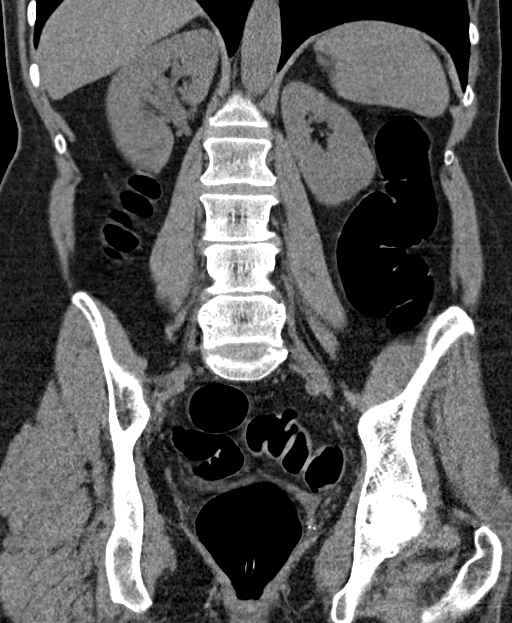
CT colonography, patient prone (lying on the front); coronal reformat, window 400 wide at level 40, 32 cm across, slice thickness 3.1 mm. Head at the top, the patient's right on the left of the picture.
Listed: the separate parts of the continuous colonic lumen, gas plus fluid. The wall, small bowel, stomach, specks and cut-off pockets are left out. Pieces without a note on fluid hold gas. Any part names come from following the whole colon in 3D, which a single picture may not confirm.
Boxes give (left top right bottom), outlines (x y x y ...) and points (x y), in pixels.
9 separate pieces of colon lumen.
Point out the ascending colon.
Ascending colon near the cecum, on the patient's right, (106 226 134 248), 1.0 cm wide; on the patient's right, (125 194 148 211), 0.8 cm wide; on the patient's right, (133 178 157 196), 0.9 cm wide.
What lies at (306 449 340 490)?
Sigmoid colon, 1.5 cm wide.
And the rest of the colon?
Sigmoid colon, near the midline, (191 385 246 430), 2.8 cm wide.
Rectum, across the midline, outline (254 489 272 490 281 496 290 505 299 526 297 540 277 570 262 583 256 598 238 595 232 578 197 531 198 518 211 501) (without the non-lumen island at outline (250 544 253 544 255 546 255 550 258 556 258 570 255 582 251 589 248 591 240 580 241 578 239 569 243 554)), 3.6 cm wide.
Sigmoid colon, near the midline, outline (288 411 290 411 293 416 284 423 280 431 282 434 291 431 280 451 276 454 270 451 270 438 267 435 260 441 257 449 252 447 248 440 250 423 256 418 269 416 274 416 278 421 281 421 283 419 283 414), 1.2 cm wide.
Sigmoid colon, on the patient's left, outline (300 436 302 436 303 438 306 454 300 467 297 470 292 471 284 465 284 459 294 447), 1.0 cm wide.
Descending colon, on the patient's left, outline (398 119 412 120 422 134 434 205 433 223 426 236 419 234 419 241 410 240 407 246 386 242 377 246 379 251 402 252 390 267 392 274 407 257 418 258 429 281 421 314 413 323 400 328 391 323 390 317 418 299 406 297 384 314 361 311 347 295 338 256 345 226 361 203 379 193 395 206 399 198 388 184 408 183 411 179 387 177 377 153 381 129), 3.1 cm wide.